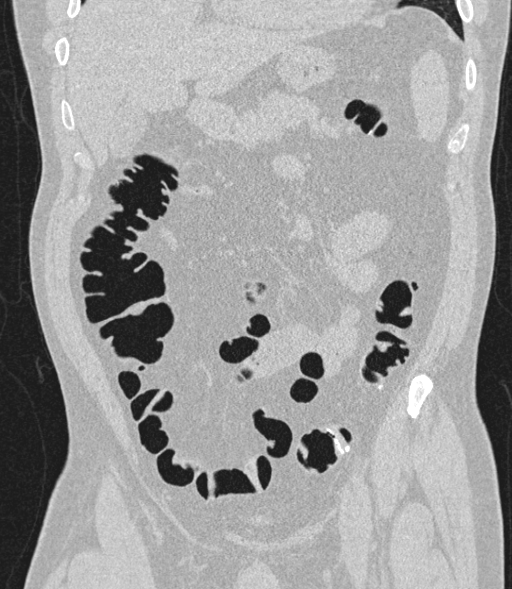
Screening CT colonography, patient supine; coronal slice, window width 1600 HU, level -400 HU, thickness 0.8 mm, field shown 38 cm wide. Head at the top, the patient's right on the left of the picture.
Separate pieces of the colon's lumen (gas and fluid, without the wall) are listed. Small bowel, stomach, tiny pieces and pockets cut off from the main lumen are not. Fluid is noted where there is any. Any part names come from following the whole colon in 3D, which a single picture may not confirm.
Positions are pixels; a box gives two corners and an outline is an SVG path.
The open lumen of the colon shows in 7 places.
| Part | Side | Place | Width | Content |
| --- | --- | --- | --- | --- |
| stretch from the ascending colon to the cecum | on the patient's right | outline M142 155L173 168L176 186L160 180L168 200L160 202L165 211L157 218L136 208L146 229L125 226L136 237L123 238L131 249L120 258L143 253L144 261L132 270L156 263L164 290L93 322L85 299L106 293L86 291L83 279L103 273L84 268L81 255L92 251L85 243L99 226L116 233L106 221L124 207L110 190L134 181L125 171L142 170L135 162Z | 2.8 cm | gas |
| cecum | on the patient's right | outline M160 303H164L170 309L172 322L162 336L155 338L161 342L162 347L154 362L145 363L131 355H119L113 345L114 336L101 335V327L110 321L129 315L139 316L148 306Z | 3.0 cm | gas |
| sigmoid colon | on the patient's left | outline M315 430L323 434L328 433L327 435L331 438L333 453L335 456L333 463L326 464V468L323 471H319L317 468L311 466H305L301 463L297 454L298 452L301 454L302 459L306 464L308 461L306 460L309 450L302 438L304 435L311 434Z | 1.9 cm | gas-filled; some tagged residue lies along the wall |
| splenic flexure | on the patient's left | outline M355 100H360L366 105L374 107V109L379 114L378 119L367 132H365L362 129L360 123H357L355 121L360 115L358 112L350 118L346 117L345 112L348 104Z | 1.4 cm | gas |
| sigmoid-descending junction | on the patient's left | outline M382 332H387L403 341L404 342H400L398 346L401 349H407L408 351L407 355L403 356L402 358L404 360L402 363L397 357L394 359V365H388L385 368V375L376 370H371L370 372L373 375L374 381H370L366 379L363 373L367 367L366 358L374 350V347L379 352L385 353L395 342L377 339L376 337L378 333Z | 1.4 cm | gas |
| descending colon near the splenic flexure | on the patient's left | x1=375 y1=123 x2=386 y2=135 | 0.6 cm | gas |
| sigmoid-descending junction | on the patient's left | outline M398 281L405 283L411 295L409 305L404 306L397 315L399 317L410 316L411 321L404 328L403 326L402 328L391 322H381L377 319L376 315L377 312H383L384 302L381 299L383 292L390 284Z | 2.0 cm | gas |